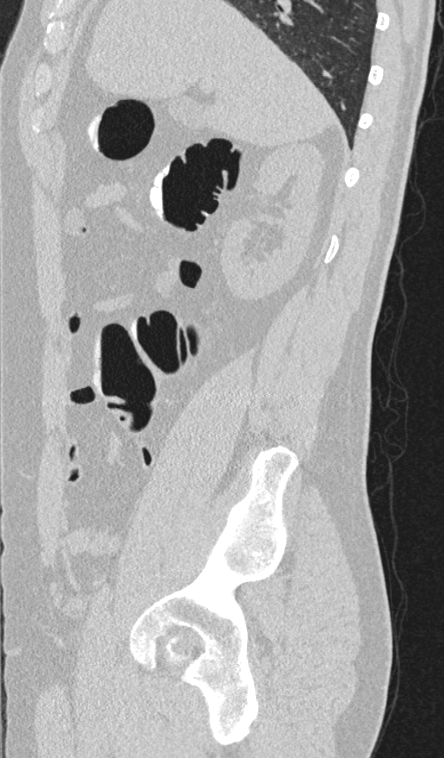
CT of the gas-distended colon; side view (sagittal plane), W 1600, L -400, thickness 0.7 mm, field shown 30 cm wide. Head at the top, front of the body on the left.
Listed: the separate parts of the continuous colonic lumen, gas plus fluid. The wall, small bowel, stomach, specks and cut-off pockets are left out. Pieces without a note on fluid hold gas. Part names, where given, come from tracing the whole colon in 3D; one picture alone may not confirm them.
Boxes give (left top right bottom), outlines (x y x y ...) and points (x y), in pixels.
Patient prone (face down): fluid settles along the front wall.
The plane lies 6 cm right of the midline. 6 separate pieces of colon lumen.
| Part | Place | Width | Content |
| --- | --- | --- | --- |
| transverse colon | (89 100 153 158) | 3.5 cm | 10% of it is fluid, tagged (330 HU), up to 9 mm deep, fluid at (89 115 101 149) |
| cecum | outline (112 324 126 331 137 360 140 359 139 362 150 372 154 384 152 398 146 403 149 418 138 430 133 427 131 411 108 406 108 403 124 406 127 401 116 394 105 394 94 382 96 342 103 328) | 3.1 cm | fluid fills about 10%, contrast-tagged, about 240 HU, up to 6 mm deep, fluid at (94 336 102 389) |
| cecum near the ascending colon | (138 311 178 371) | 2.2 cm | gas |
| transverse colon running into the hepatic flexure | outline (212 139 227 140 231 144 230 153 238 152 236 179 228 188 229 173 223 168 220 171 222 187 216 185 219 192 211 192 216 196 212 199 217 201 217 206 212 212 201 210 203 222 196 222 194 230 187 230 169 222 165 216 158 216 150 198 151 189 157 175 176 157 185 164 187 149 195 144 206 148) | 3.7 cm | 10% of it is fluid, tagged bright, near 650 HU, fluid at (150 165 170 217) |
| upper cecum or lowest ascending colon | (180 331 186 361) | 0.4 cm | gas |
| upper cecum or lowest ascending colon | (187 328 195 354) | 0.5 cm | gas |